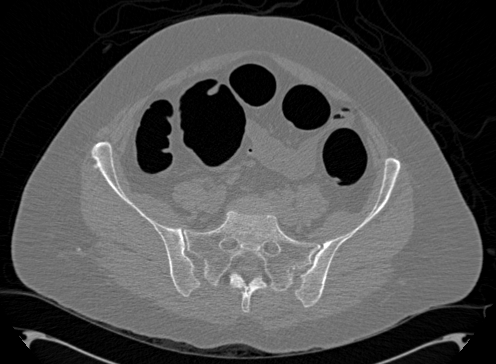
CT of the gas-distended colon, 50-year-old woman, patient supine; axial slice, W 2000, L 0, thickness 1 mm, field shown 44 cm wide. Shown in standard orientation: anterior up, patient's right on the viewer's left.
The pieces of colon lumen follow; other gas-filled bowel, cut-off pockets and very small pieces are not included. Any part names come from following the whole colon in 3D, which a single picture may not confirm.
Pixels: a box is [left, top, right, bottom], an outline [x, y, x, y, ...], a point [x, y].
Height: about 5 cm below the iliac crests. 5 separate pieces of colon lumen.
Sigmoid colon, on the patient's right, at [136, 100, 172, 172]: 2.6 cm wide, filled with gas. Cecum, on the patient's right, at [180, 79, 245, 165]: 5.3 cm wide, gas only. Sigmoid colon, near the midline, at [230, 64, 275, 105]: 3.2 cm wide, gas only. Sigmoid colon, on the patient's left, at [283, 85, 329, 129]: 3.6 cm wide, no fluid. Junction of the sigmoid and descending colon, on the patient's left, at [323, 128, 366, 184]: 3.7 cm wide, gas only.